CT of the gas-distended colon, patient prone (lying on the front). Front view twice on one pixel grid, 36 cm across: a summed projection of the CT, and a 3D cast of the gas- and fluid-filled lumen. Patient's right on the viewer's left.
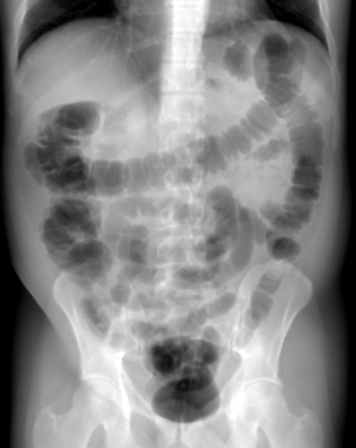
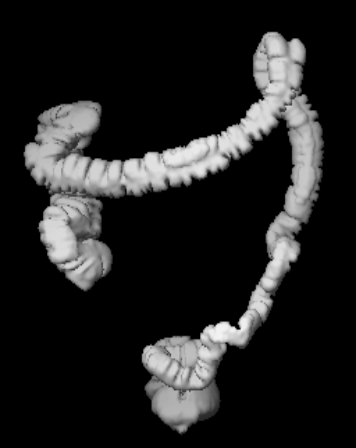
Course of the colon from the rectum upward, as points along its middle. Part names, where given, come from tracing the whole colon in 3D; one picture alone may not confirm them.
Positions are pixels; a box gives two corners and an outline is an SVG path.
Rectum: (x=183, y=427) to (x=185, y=402) to (x=184, y=386) to (x=167, y=378).
Upper rectum or lowest sigmoid colon: (x=167, y=378) to (x=171, y=356) to (x=201, y=353).
Sigmoid colon: (x=201, y=353) to (x=187, y=361) to (x=154, y=357) to (x=171, y=376) to (x=205, y=378) to (x=213, y=345) to (x=236, y=337) to (x=248, y=327).
Sigmoid-descending junction: (x=248, y=327) to (x=258, y=303) to (x=274, y=274) to (x=282, y=258).
Descending colon: (x=282, y=258) to (x=281, y=247) to (x=287, y=225) to (x=304, y=193) to (x=308, y=154) to (x=299, y=116) to (x=274, y=87) to (x=272, y=60).
Left colic (splenic) flexure: (x=272, y=60) to (x=280, y=51) to (x=284, y=79).
Transverse colon: (x=284, y=79) to (x=265, y=114) to (x=236, y=140) to (x=201, y=154) to (x=166, y=170) to (x=130, y=178) to (x=92, y=178) to (x=55, y=174) to (x=54, y=142) to (x=70, y=132).
Right colic (hepatic) flexure: (x=70, y=132) to (x=75, y=116) to (x=58, y=138).
Ascending colon: (x=58, y=138) to (x=67, y=175) to (x=78, y=208).
Upper cecum or lowest ascending colon: (x=78, y=208) to (x=65, y=230).
Cecum: (x=65, y=230) to (x=81, y=258).
The colon measures 146 cm along its middle. Gas 1,120 mL, fluid 40 mL. The lumen is widest in the rectum (3.9 cm). Above the iliac crests, the splenic flexure rises 22 cm and the hepatic flexure 14 cm.